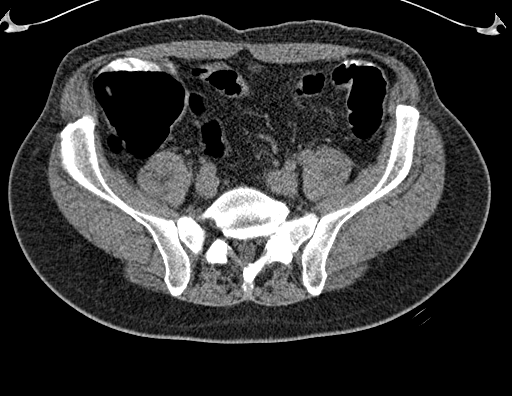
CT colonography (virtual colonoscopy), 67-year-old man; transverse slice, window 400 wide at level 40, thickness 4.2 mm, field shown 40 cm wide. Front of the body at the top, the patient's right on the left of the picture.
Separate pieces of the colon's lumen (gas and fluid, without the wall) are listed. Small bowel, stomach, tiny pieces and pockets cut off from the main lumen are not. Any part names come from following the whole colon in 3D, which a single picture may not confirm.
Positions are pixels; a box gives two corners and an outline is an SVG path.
Patient prone: fluid settles along the front wall.
Level: about 5 cm below the iliac crests. Colon lumen: 5 pieces.
1. Cecum, on the patient's right: outline M129 59L161 66V72L183 92L181 108L167 126L166 135L144 156L128 148V141L111 122L96 90V83L112 102L111 82L100 75L109 63Z; 5.1 cm wide; fluid fills about 10%, tagged bright, near 260 HU, up to 12 mm deep, fluid at x1=103 y1=59 x2=163 y2=73.
2. Sigmoid colon, on the patient's right: x1=204 y1=127 x2=219 y2=142; 1.1 cm wide; filled with gas.
3. Sigmoid colon, on the patient's left: x1=304 y1=75 x2=322 y2=92; 1.1 cm wide; gas only.
4. Sigmoid colon, on the patient's left: x1=334 y1=66 x2=342 y2=81; 0.6 cm wide; gas only.
5. Sigmoid colon near the descending colon, on the patient's left: x1=347 y1=67 x2=385 y2=136; 2.4 cm wide; no fluid.